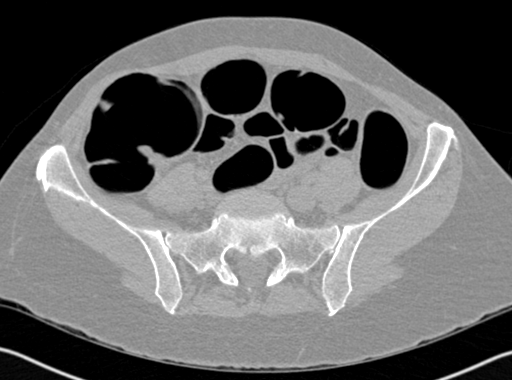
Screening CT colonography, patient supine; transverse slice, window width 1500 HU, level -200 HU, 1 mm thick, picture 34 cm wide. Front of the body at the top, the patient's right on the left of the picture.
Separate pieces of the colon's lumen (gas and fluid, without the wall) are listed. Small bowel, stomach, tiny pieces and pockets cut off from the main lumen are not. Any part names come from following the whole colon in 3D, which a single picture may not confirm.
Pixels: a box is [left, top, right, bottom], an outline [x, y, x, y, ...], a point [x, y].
The slice lies about 4 cm below the iliac crests. 6 separate pieces of colon lumen.
Cecum near the ascending colon, on the patient's right, at [85, 73, 197, 191]: 4.2 cm wide, gas only. Transverse colon, near the midline, at [201, 60, 265, 113]: 3.5 cm wide, gas-filled, no fluid. Sigmoid colon, near the midline, at [213, 145, 272, 191]: 2.5 cm wide, gas only. Transverse colon, on the patient's left, at [271, 70, 344, 130]: 3.7 cm wide, no fluid. Sigmoid colon, on the patient's left, at [297, 136, 322, 151]: 0.9 cm wide, filled with gas. Junction of the sigmoid and descending colon, on the patient's left, at [360, 111, 406, 187]: 3.0 cm wide, no fluid.